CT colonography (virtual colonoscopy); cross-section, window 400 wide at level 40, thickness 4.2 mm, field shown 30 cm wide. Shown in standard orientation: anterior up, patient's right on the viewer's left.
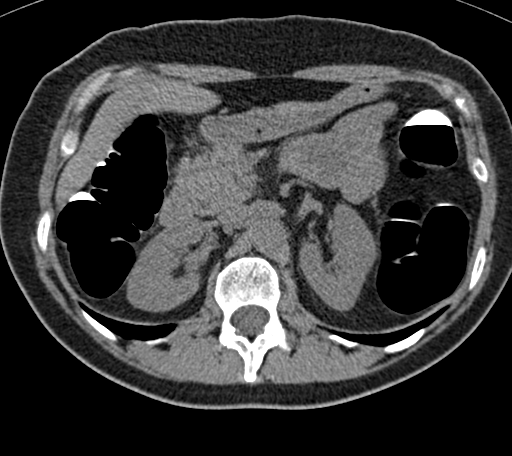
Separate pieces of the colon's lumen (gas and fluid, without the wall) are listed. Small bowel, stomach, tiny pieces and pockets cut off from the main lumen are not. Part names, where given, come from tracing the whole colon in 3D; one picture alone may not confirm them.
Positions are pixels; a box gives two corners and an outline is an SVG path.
Patient prone (face down): fluid settles along the anterior wall.
The slice lies about 11 cm above the iliac crests. Colon lumen: 5 pieces.
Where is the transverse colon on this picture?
Transverse colon running into the right colic (hepatic) flexure, on the patient's right, outline M136 126L158 130L162 135L165 178L160 203L156 211L150 212L151 221L145 228L127 220L136 231V238L117 233L106 237L112 246L127 244L119 254L130 262L112 291L96 295L83 287L73 265L69 241L58 234V221L71 197L78 193L90 195L91 201L100 207L104 204L92 192L109 193L110 189L94 184V174L108 165L107 160L113 159L111 154L123 156L116 145Z, 3.2 cm wide, under 5% fluid, tagged bright, near 1160 HU, up to 6 mm deep, fluid at x1=70 y1=193 x2=92 y2=202; on the patient's left, x1=401 y1=111 x2=455 y2=163, 2.7 cm wide, 25% of it is fluid, tagged bright, near 1170 HU, up to 9 mm deep, fluid at x1=406 y1=111 x2=449 y2=126.
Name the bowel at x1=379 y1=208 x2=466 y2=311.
Descending colon, 2.8 cm wide, gas only.
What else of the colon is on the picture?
Descending colon near the splenic flexure, on the patient's left, x1=385 y1=222 x2=415 y2=254, 1.5 cm wide, gas-filled; some tagged residue lies along the wall.
Splenic flexure, on the patient's left, x1=395 y1=207 x2=412 y2=216, 0.6 cm wide, gas only.